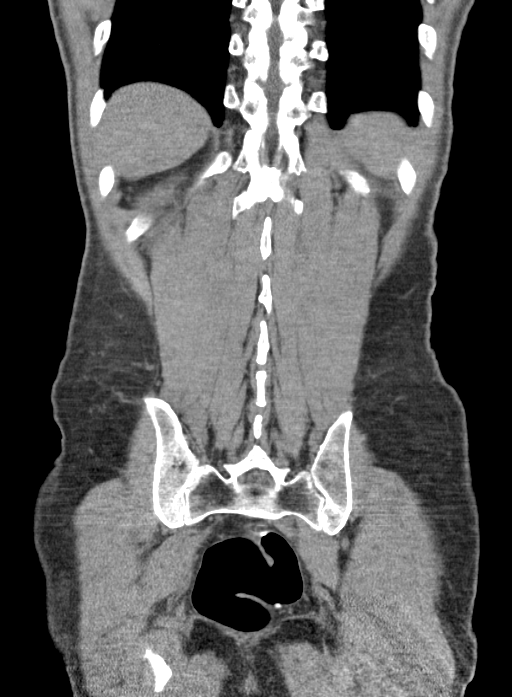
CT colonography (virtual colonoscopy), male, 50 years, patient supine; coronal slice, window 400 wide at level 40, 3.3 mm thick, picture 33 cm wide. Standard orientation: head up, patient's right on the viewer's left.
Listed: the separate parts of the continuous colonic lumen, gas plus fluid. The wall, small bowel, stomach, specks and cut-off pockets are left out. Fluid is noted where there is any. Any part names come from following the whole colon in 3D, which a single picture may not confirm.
Positions are pixels; a box gives two corners and an outline is an SVG path.
Colon lumen: one piece.
1. Rectum near the sigmoid colon, near the midline: outline M271 535L281 538L293 554L300 580L297 598L269 600L244 589L235 590L234 599L256 605L266 616L254 628L233 626L200 611L193 595L206 553L220 543L245 541L265 567L272 570L276 558L263 539L271 540Z; 3.2 cm wide.